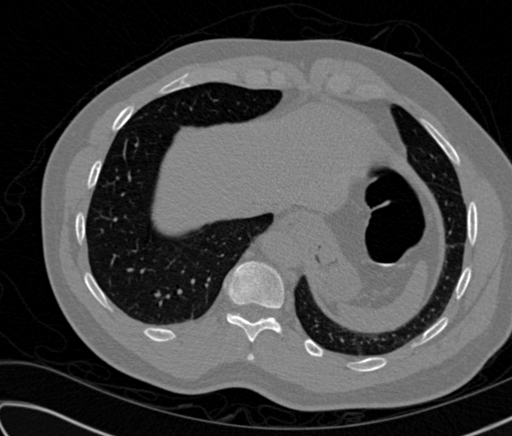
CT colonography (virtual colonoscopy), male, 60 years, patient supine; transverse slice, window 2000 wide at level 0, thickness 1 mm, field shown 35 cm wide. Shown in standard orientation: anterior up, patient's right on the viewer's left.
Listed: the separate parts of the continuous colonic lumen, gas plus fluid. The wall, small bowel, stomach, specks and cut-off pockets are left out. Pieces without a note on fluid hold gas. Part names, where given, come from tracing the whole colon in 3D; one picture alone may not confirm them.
In pixels: boxes by their left, top, right and bottom edges, outlines as x,y pairs in turn, points as (x, y).
The slice lies about 17 cm above the top of the iliac crests. The open lumen of the colon shows in one place.
1. Splenic flexure, on the patient's left: (l=366, t=169, r=424, b=266); 3.3 cm wide; almost all gas.